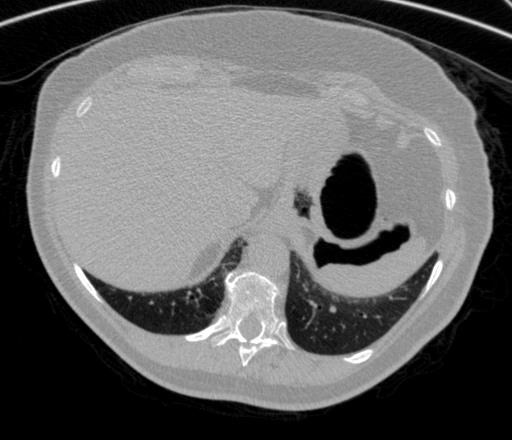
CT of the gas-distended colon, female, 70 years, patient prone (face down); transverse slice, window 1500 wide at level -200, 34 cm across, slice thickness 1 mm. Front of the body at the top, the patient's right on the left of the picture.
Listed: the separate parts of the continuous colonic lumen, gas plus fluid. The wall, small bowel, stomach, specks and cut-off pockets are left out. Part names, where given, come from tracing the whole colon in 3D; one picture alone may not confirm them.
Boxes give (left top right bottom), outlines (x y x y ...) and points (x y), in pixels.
Height: about 16 cm above the iliac crests. Colon lumen: one piece.
1. Descending colon running into the left colic (splenic) flexure, on the patient's left: (321 155 375 238); 3.6 cm wide; gas-filled, no fluid.
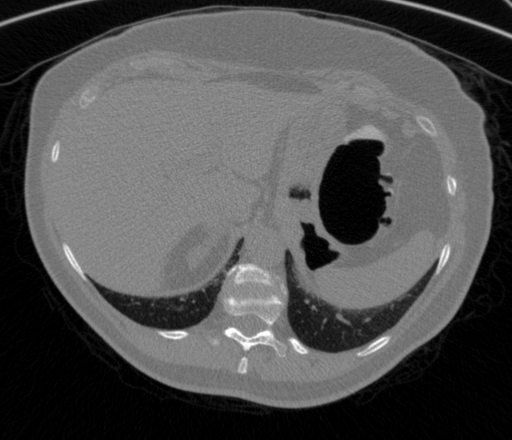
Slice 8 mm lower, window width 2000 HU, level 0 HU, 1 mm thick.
The open lumen of the colon shows in one place.
1. Descending colon running into the left colic (splenic) flexure, on the patient's left: (319 125 389 243); 4.3 cm wide; fluid fills about 10%, contrast-tagged, about 240 HU, up to 13 mm deep, fluid at (343 125 385 143).
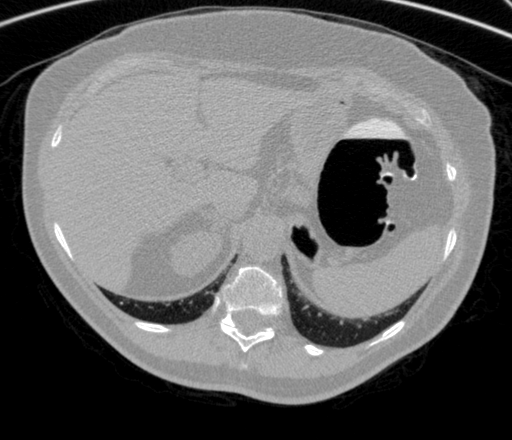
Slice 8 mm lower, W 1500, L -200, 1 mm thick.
Colon lumen: one piece.
1. Descending colon running into the left colic (splenic) flexure, on the patient's left: outline (372 117 391 120 401 127 413 158 412 173 409 175 399 165 397 149 390 159 386 152 377 155 374 160 380 169 375 183 386 191 387 205 385 215 376 219 377 224 384 224 380 235 368 244 340 244 321 221 321 173 343 132); 4.3 cm wide; 15% of it is fluid, contrast-tagged, about 280 HU, up to 17 mm deep, fluid at (340 117 407 141).